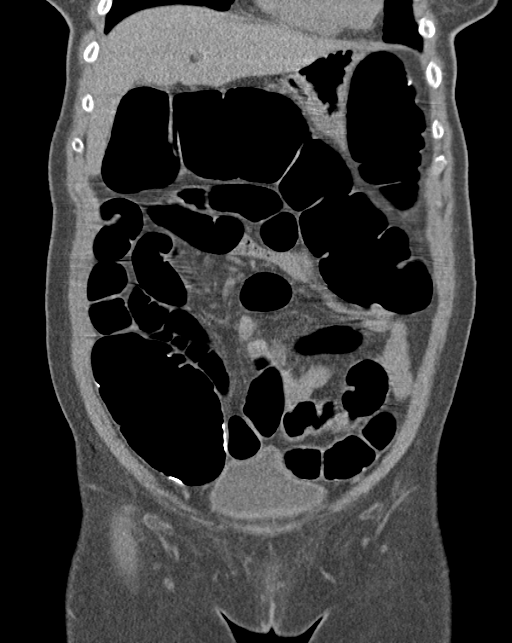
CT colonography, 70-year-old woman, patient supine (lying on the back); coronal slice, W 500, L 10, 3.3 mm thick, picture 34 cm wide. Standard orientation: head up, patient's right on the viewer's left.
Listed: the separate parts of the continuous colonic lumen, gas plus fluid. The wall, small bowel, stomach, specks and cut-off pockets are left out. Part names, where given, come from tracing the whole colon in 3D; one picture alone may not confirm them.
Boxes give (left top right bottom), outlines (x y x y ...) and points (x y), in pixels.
The open lumen of the colon shows in 10 places.
Cecum, on the patient's right, at (93 334 223 484): 6.4 cm wide, gas-filled; some tagged residue lies along the wall. Right colic (hepatic) flexure, on the patient's right, at (103 88 176 191): 4.0 cm wide, no fluid. Transverse colon running into the right colic (hepatic) flexure, near the midline, at (174 88 305 182): 5.7 cm wide, gas-filled, no fluid. Transverse colon, on the patient's left, at outline (310 140 327 147 341 162 349 181 346 195 360 195 381 215 384 226 375 240 379 241 390 228 403 234 407 255 396 260 392 269 402 274 408 266 423 268 431 290 426 305 402 312 375 300 361 304 338 294 323 276 320 262 329 258 331 250 317 255 312 252 300 218 323 202 331 191 298 209 291 206 280 188): 4.3 cm wide, gas-filled, no fluid. Sigmoid colon, on the patient's left, at outline (301 404 312 405 313 415 316 419 316 422 309 422 304 424 301 429 301 433 289 434 285 426 285 417 292 415 296 411 298 405): 1.2 cm wide, gas-filled, no fluid. Sigmoid colon, on the patient's left, at (287 450 319 478): 1.7 cm wide, no fluid. Sigmoid colon, on the patient's left, at (326 436 373 478): 2.2 cm wide, gas-filled, no fluid. Sigmoid colon, on the patient's left, at (343 361 386 415): 2.0 cm wide, gas only. Transverse colon near the splenic flexure, on the patient's left, at (349 53 423 203): 4.6 cm wide, filled with gas. Sigmoid colon near the descending colon, on the patient's left, at (364 416 394 447): 1.6 cm wide, gas only.